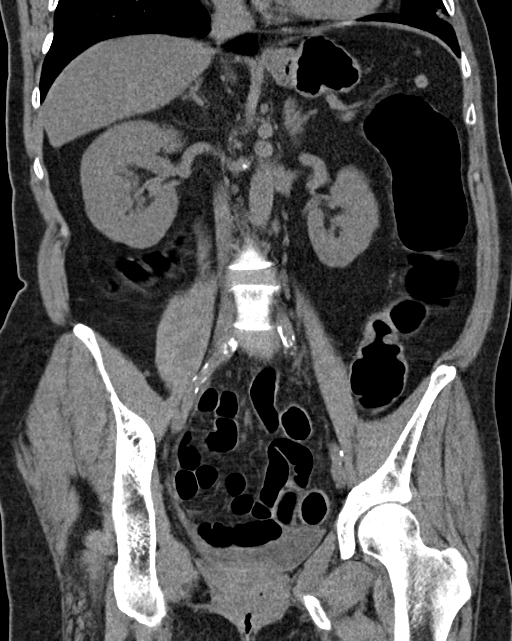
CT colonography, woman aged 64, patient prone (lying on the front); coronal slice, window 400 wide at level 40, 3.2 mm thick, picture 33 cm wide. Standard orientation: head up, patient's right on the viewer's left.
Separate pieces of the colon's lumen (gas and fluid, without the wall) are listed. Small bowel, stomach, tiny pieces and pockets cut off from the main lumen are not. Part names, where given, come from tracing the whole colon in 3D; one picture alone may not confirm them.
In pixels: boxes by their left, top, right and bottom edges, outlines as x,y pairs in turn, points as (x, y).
Colon lumen: 7 pieces.
Sigmoid colon, near the midline, at outline (263,375,270,377,273,386,271,406,276,420,276,423,273,426,266,424,254,403,252,396,252,387,255,381): 1.4 cm wide, no fluid. Sigmoid colon, on the patient's left, at (l=283, t=409, r=308, b=438): 1.4 cm wide, no fluid. Sigmoid colon, on the patient's left, at (l=303, t=495, r=324, b=521): 1.4 cm wide, gas-filled, no fluid. Junction of the sigmoid and descending colon, on the patient's left, at (l=352, t=342, r=403, b=404): 2.9 cm wide, gas-filled, no fluid. Descending colon near the splenic flexure, on the patient's left, at (l=366, t=97, r=466, b=249): 4.5 cm wide, gas only. Descending colon, on the patient's left, at (l=393, t=305, r=421, b=330): 1.4 cm wide, no fluid. Transverse colon, on the patient's left, at (l=413, t=265, r=453, b=294): 1.4 cm wide, filled with gas.